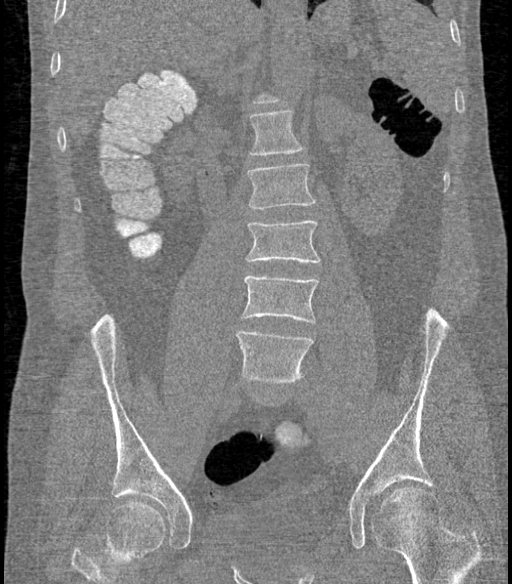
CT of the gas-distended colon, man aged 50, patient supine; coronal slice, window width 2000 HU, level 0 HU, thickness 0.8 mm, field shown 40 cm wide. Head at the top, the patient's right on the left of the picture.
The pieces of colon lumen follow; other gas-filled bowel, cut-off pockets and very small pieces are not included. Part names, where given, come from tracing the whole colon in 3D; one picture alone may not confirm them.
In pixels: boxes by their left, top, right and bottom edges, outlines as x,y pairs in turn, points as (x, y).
The open lumen of the colon shows in 4 places.
Colonic loop, on the patient's right, at outline (161,70,174,70,185,77,197,93,197,107,180,122,164,121,159,125,162,138,151,145,151,154,142,156,151,163,154,183,162,196,162,209,148,222,147,230,161,237,161,246,150,259,140,260,133,258,128,247,135,237,123,238,115,230,115,211,95,172,97,130,99,122,105,119,101,112,104,103,117,88,135,83,143,74,157,74): 4.4 cm wide, fluid-filled, almost no gas, tagged bright, near 470 HU. Colonic loop, on the patient's right, at outline (240,432,252,433,257,443,261,442,263,437,267,444,271,444,273,452,268,459,261,459,255,469,237,481,223,485,216,483,205,471,206,459,215,446,222,442,228,443,231,437): 3.1 cm wide, gas only. Colonic loop, near the midline, at (l=271, t=422, r=311, b=446): 1.9 cm wide, filled with fluid, contrast-tagged, about 320 HU. Colonic loop, on the patient's left, at outline (380,78,407,90,395,100,398,103,411,96,404,103,403,110,409,108,414,98,417,98,423,107,418,114,425,111,431,114,424,121,429,123,435,118,440,123,439,130,430,139,432,141,429,148,422,155,414,156,400,148,395,140,397,134,390,133,389,128,381,125,387,119,386,115,382,115,378,121,374,119,372,114,375,108,369,89): 2.7 cm wide, gas only.